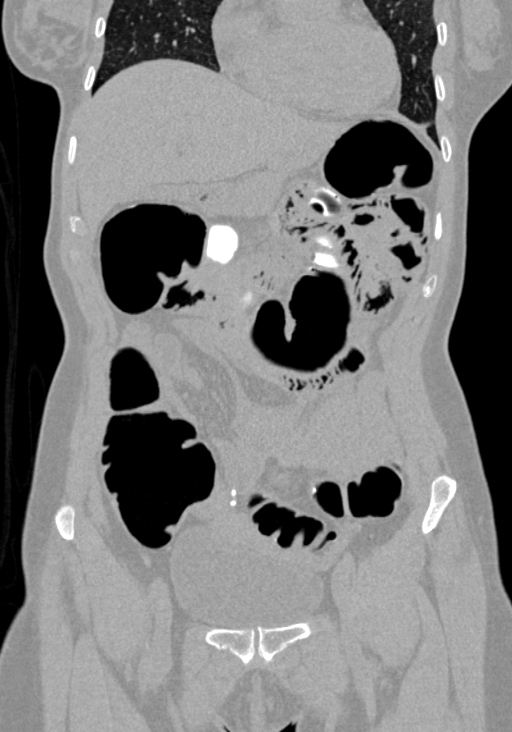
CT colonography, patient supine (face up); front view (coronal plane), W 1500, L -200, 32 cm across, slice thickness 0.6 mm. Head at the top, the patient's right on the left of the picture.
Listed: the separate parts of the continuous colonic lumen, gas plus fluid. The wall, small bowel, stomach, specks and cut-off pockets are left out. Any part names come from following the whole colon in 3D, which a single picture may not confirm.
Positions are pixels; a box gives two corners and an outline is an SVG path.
Colon lumen: 11 pieces.
Hepatic flexure running into the ascending colon, on the patient's right, at x1=101 y1=205 x2=205 y2=313: 4.3 cm wide, no fluid. Cecum, on the patient's right, at x1=102 y1=412 x2=214 y2=547: 5.0 cm wide, filled with gas. Ascending colon near the cecum, on the patient's right, at x1=110 y1=349 x2=158 y2=410: 2.8 cm wide, gas-filled, no fluid. Transverse colon running into the hepatic flexure, on the patient's right, at x1=206 y1=224 x2=237 y2=263: 1.9 cm wide, fluid-filled, almost no gas, tagged (1190 HU). Transverse colon, near the midline, at x1=240 y1=290 x2=251 y2=309: 0.6 cm wide, fluid-filled, almost no gas, tagged bright, near 240 HU. Transverse colon, on the patient's left, at outline M316 252H330L340 265L324 269L341 280L348 320L341 347L325 364L306 370L267 357L255 343L253 331L260 308L268 301H276L283 310V336L286 342L291 341L297 324L290 302L303 276L318 275L314 272L321 269L314 261Z: 3.5 cm wide, 5% of it is fluid, tagged bright, near 970 HU, fluid at x1=314 y1=252 x2=340 y2=268. Sigmoid colon, near the midline, at outline M271 503L276 508H284L292 512L295 518L308 517L320 522L321 529L316 532L307 544H304L305 532L300 529L293 535L289 545L283 547L278 542L281 529L277 528L270 534H264L259 529V523L253 517L264 505Z: 1.5 cm wide, gas only. Transverse colon, on the patient's left, at x1=317 y1=235 x2=332 y2=247: 0.6 cm wide, filled with fluid, tagged bright, near 490 HU. Sigmoid colon near the descending colon, on the patient's left, at x1=317 y1=482 x2=342 y2=516: 1.4 cm wide, gas only. Splenic flexure, on the patient's left, at x1=325 y1=120 x2=431 y2=197: 3.9 cm wide, no fluid. Junction of the sigmoid and descending colon, on the patient's left, at x1=348 y1=467 x2=400 y2=516: 2.3 cm wide, gas only.